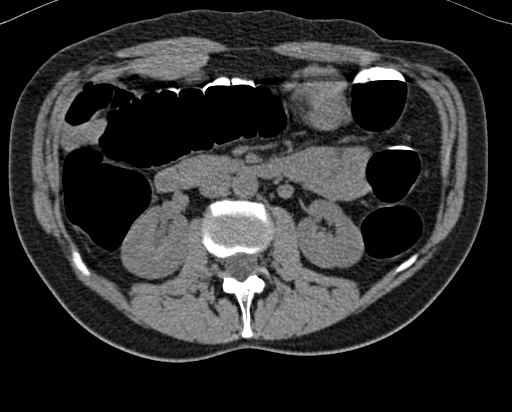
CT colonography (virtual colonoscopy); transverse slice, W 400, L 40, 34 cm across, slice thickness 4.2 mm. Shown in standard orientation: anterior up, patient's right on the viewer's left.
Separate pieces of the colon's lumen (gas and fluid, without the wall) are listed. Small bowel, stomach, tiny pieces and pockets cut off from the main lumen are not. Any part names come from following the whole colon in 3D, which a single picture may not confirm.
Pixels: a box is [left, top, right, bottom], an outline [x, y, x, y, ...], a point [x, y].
Position: prone (face down), as the fluid layers on the front side.
The slice lies about 7 cm above the top of the iliac crests. Colon lumen: 6 pieces.
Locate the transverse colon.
Transverse colon running into the right colic (hepatic) flexure, on the patient's right, outline [217, 79, 239, 79, 252, 82, 254, 90, 264, 89, 284, 115, 282, 123, 276, 118, 277, 132, 262, 135, 258, 127, 253, 135, 241, 132, 221, 142, 213, 139, 208, 148, 190, 147, 166, 162, 150, 161, 148, 165, 133, 163, 101, 145, 100, 139, 114, 114, 128, 105, 132, 108, 135, 100, 142, 103, 143, 97, 162, 92, 172, 92, 179, 99, 182, 91, 191, 90, 205, 97, 207, 85], 4.2 cm wide, under 5% fluid, contrast-tagged, about 680 HU, up to 7 mm deep, fluid at [210, 79, 255, 88]; on the patient's left, [355, 68, 404, 128], 2.8 cm wide, about 20% fluid, tagged (890 HU), up to 11 mm deep, fluid at [355, 68, 403, 84]; on the patient's left, [367, 147, 419, 199], 2.9 cm wide, filled with gas.
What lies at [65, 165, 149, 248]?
Ascending colon near the right colic (hepatic) flexure, 4.2 cm wide, no fluid.
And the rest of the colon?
Ascending colon near the right colic (hepatic) flexure, on the patient's right, outline [79, 151, 93, 152, 99, 155, 100, 158, 71, 184, 65, 187, 64, 175, 66, 164, 70, 156], 1.4 cm wide, gas-filled, no fluid.
Descending colon, on the patient's left, [362, 208, 419, 256], 3.0 cm wide, filled with gas.